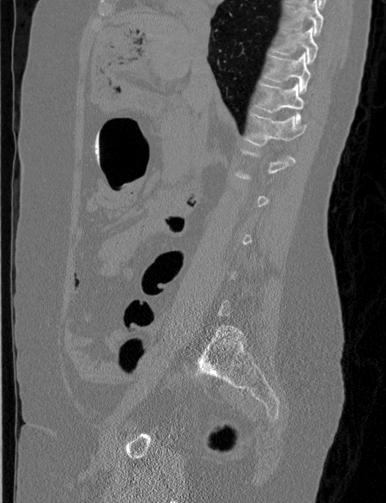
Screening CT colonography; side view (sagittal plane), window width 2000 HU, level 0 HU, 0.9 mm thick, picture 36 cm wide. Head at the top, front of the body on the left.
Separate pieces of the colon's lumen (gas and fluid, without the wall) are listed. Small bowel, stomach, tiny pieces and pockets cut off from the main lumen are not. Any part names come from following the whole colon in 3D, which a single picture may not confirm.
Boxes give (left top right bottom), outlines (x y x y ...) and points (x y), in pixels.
Position: prone, as the fluid layers on the front side.
The plane lies 3 cm right of the midline. 3 separate pieces of colon lumen.
1. Loop of colon: (95 119 148 189); 4.7 cm wide; about 5% fluid, contrast-tagged, about 700 HU, up to 6 mm deep, fluid at (95 139 100 162).
2. Loop of colon: (120 340 143 371); 1.8 cm wide; filled with gas.
3. Rectum: (211 427 234 450); 1.8 cm wide; no fluid.